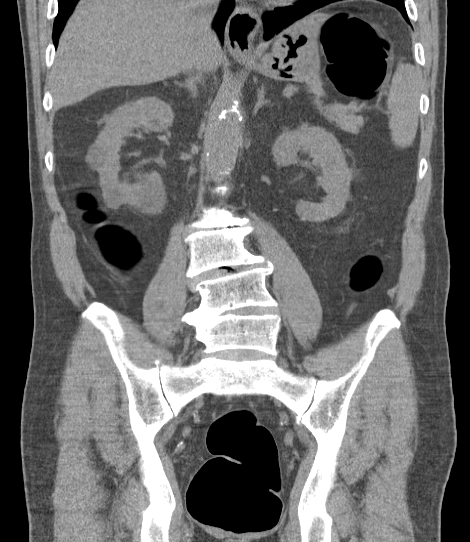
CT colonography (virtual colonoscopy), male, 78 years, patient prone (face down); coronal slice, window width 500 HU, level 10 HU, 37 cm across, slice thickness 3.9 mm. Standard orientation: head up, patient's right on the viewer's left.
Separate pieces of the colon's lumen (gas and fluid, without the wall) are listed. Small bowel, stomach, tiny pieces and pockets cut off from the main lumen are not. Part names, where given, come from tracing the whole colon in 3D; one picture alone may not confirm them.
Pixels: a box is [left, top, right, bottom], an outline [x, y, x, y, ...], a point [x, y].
The open lumen of the colon shows in 4 places.
1. Colonic loop, on the patient's right: [101, 230, 135, 260]; 1.8 cm wide; no fluid.
2. Colonic loop, across the midline: [187, 412, 281, 531]; 5.0 cm wide; gas-filled, no fluid.
3. Colonic loop, on the patient's left: [322, 15, 385, 94]; 3.8 cm wide; gas only.
4. Colonic loop, on the patient's left: [353, 258, 378, 286]; 1.7 cm wide; gas-filled, no fluid.